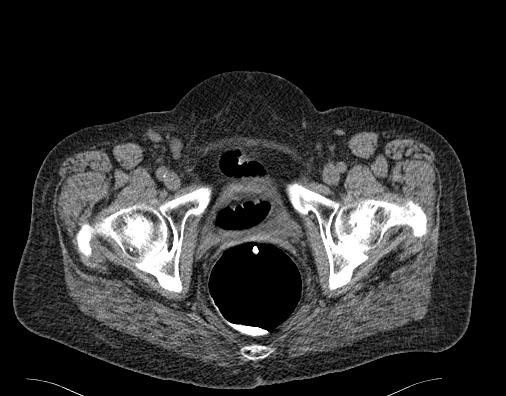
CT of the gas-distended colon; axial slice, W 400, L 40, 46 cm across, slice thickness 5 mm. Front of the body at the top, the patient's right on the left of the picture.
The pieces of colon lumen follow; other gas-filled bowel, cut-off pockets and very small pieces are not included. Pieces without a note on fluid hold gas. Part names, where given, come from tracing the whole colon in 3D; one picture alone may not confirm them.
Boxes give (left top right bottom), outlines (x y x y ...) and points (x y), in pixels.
The fluid lies against the back wall of the bowel, so the patient is supine (lying on the back).
Height: about 16 cm below the iliac crests. Colon lumen: one piece.
1. Rectum, across the midline: (210 245 300 334); 6.9 cm wide; about 5% fluid, tagged (500 HU), up to 14 mm deep, fluid at (227 320 267 334).
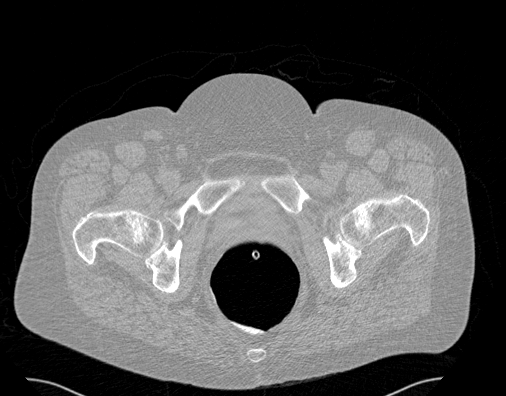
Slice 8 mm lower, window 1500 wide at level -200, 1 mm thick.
One piece of colon lumen.
1. Rectum, across the midline: (211 243 299 333); 7.5 cm wide; under 5% fluid, tagged bright, near 490 HU, fluid at (231 320 264 333).
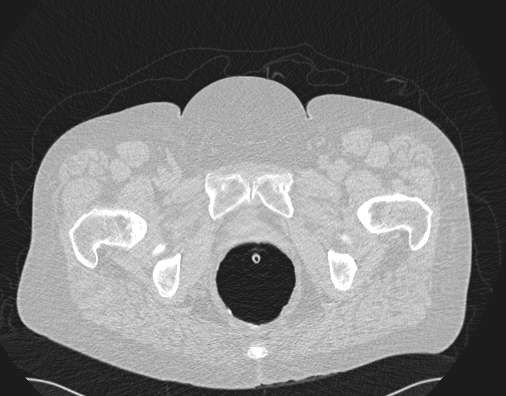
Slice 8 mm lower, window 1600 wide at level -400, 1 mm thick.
One piece of colon lumen.
1. Rectum, across the midline: (216 243 294 326); 6.7 cm wide; gas-filled; some tagged residue lies along the wall.